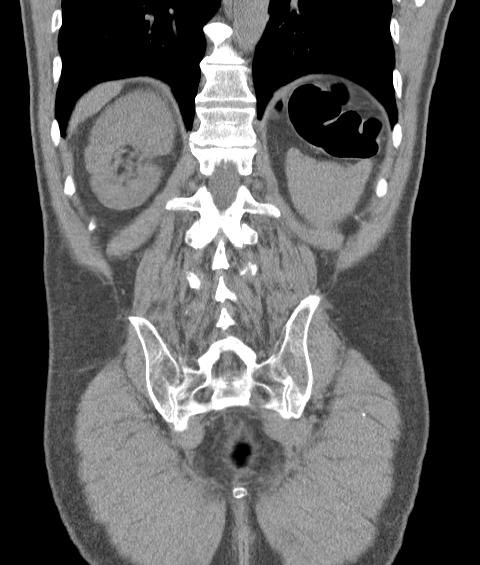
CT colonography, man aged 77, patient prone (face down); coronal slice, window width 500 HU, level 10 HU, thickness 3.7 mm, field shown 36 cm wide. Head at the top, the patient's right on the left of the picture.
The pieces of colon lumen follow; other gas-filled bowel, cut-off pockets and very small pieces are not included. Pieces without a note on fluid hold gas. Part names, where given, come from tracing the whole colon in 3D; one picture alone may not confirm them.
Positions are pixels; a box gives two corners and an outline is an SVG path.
Colon lumen: one piece.
| Part | Side | Place | Width |
| --- | --- | --- | --- |
| descending colon | on the patient's left | outline M308 85L315 87L320 96L329 95L339 108L338 113L319 125L321 128L337 122L347 112H354L359 118L356 132L361 136L365 123L374 120L379 124L373 136L376 151L366 156L337 155L326 150L321 143L317 145L301 135L291 120L289 102L298 88Z | 2.8 cm |